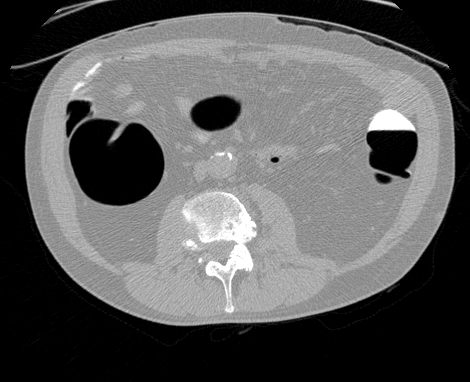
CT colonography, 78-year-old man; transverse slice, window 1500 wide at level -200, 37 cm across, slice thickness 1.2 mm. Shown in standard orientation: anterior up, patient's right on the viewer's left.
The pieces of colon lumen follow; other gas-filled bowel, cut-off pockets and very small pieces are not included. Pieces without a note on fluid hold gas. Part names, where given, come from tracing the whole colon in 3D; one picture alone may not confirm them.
Pixels: a box is [left, top, right, bottom], an outline [x, y, x, y, ...], a point [x, y].
The fluid lies against the anterior wall of the bowel, so the patient is prone (face down).
The slice lies about 5 cm above the iliac crests. Colon lumen: 3 pieces.
Colon, on the patient's right, at [70, 120, 163, 204]: 4.9 cm wide. Colon, near the midline, at [192, 97, 239, 129]: 2.4 cm wide. Colon, on the patient's left, at [367, 109, 416, 177]: 3.6 cm wide, 30% of it is fluid, tagged (760 HU), up to 19 mm deep, fluid at [368, 109, 414, 132].
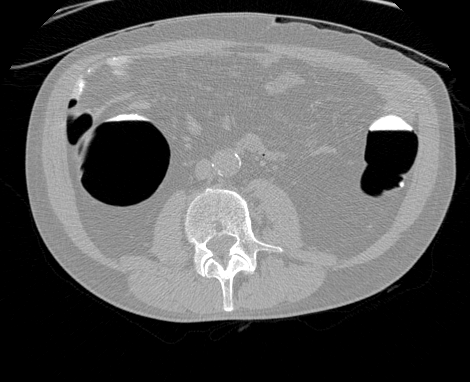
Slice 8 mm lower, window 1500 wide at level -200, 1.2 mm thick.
The open lumen of the colon shows in 2 places.
Colon, on the patient's right, at [81, 114, 169, 205]: 6.2 cm wide, about 5% fluid, tagged bright, near 720 HU, up to 6 mm deep, fluid at [108, 114, 147, 121]. Colon, on the patient's left, at [361, 115, 417, 195]: 3.9 cm wide, about 15% fluid, contrast-tagged, about 730 HU, up to 14 mm deep, fluid at [370, 115, 412, 132].
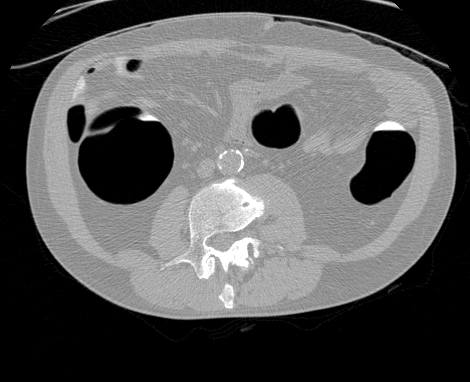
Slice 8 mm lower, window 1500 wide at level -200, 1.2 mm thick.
The open lumen of the colon shows in 3 places.
Colon, on the patient's right, at [78, 107, 173, 203]: 5.9 cm wide, under 5% fluid, tagged bright, near 560 HU, up to 5 mm deep, fluid at [140, 115, 157, 121]. Colon, on the patient's left, at [252, 105, 299, 147]: 2.8 cm wide. Colon, on the patient's left, at outline [388, 121, 406, 129, 414, 145, 413, 162, 389, 196, 373, 203, 364, 203, 354, 197, 351, 181, 366, 163, 366, 149, 375, 128]: 3.8 cm wide, fluid fills about 5%, contrast-tagged, about 710 HU, up to 9 mm deep, fluid at [375, 121, 406, 131].